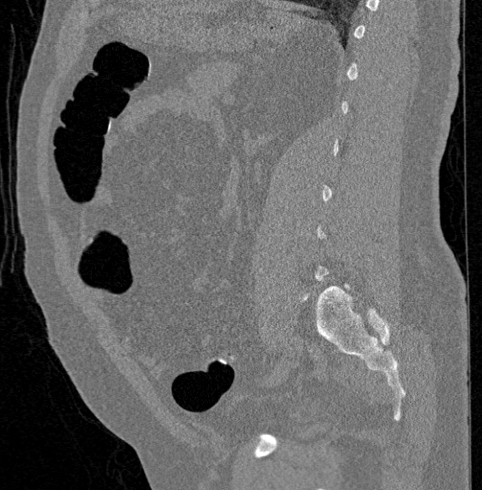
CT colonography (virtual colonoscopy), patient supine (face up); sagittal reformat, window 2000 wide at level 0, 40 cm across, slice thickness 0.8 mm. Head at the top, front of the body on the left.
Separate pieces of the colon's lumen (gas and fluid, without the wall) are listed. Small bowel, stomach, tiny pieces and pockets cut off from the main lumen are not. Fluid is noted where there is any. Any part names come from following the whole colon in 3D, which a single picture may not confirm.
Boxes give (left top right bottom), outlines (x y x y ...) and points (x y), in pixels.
The plane lies 4 cm left of the midline. 3 separate pieces of colon lumen.
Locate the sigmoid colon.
(79 231 131 292), 3.9 cm wide; (172 362 233 411), 3.2 cm wide, gas-filled; some tagged residue lies along the wall.
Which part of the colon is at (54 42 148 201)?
Transverse colon, 3.8 cm wide, gas-filled; some tagged residue lies along the wall.